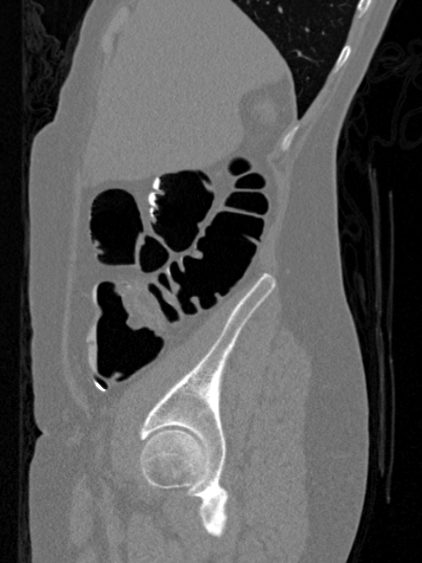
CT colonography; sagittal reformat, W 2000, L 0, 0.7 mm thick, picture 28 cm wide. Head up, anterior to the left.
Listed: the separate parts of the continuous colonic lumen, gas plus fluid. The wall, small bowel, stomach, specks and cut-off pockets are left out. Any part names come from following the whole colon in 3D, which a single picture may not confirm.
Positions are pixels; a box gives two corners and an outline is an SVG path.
The fluid lies against the anterior wall of the bowel, so the patient is prone (face down).
The plane lies 9 cm right of the midline. Colon lumen: 9 pieces.
1. Cecum: outline M105 282L111 283L113 292L120 297L127 315L125 324L133 331L146 328L162 341L153 359L121 380L118 378L124 374L118 370L109 376L99 373L89 357L88 337L94 322L103 315L99 303L93 301V289Z; 3.3 cm wide; 10% of it is fluid, tagged bright, near 280 HU, up to 7 mm deep, fluid at x1=93 y1=287 x2=97 y2=302 and x1=88 y1=321 x2=98 y2=368.
2. Transverse colon: x1=91 y1=189 x2=142 y2=264; 3.2 cm wide; filled with gas.
3. Transverse colon: x1=140 y1=237 x2=167 y2=271; 1.7 cm wide; gas-filled, no fluid.
4. Transverse colon near the right colic (hepatic) flexure: x1=148 y1=172 x2=213 y2=251; 3.7 cm wide; 10% of it is fluid, contrast-tagged, about 780 HU, up to 10 mm deep, fluid at x1=148 y1=176 x2=162 y2=213.
5. Upper cecum or lowest ascending colon: x1=149 y1=285 x2=177 y2=321; 0.6 cm wide; filled with gas.
6. Ascending colon: outline M221 212L261 219V232L258 239L242 235L255 245L242 275L224 295L215 291V302L208 308L202 307L197 295L190 296L188 299L196 311L191 314L183 310L179 301L181 285L173 278L171 265L174 261L184 273V257L203 258L198 241Z; 3.1 cm wide; filled with gas.
7. Ascending colon near the right colic (hepatic) flexure: x1=226 y1=192 x2=267 y2=213; 1.3 cm wide; gas-filled, no fluid.
8. Right colic (hepatic) flexure: x1=230 y1=158 x2=249 y2=174; 0.9 cm wide; filled with gas.
9. Right colic (hepatic) flexure running into the ascending colon: x1=235 y1=174 x2=264 y2=188; 0.9 cm wide; filled with gas.